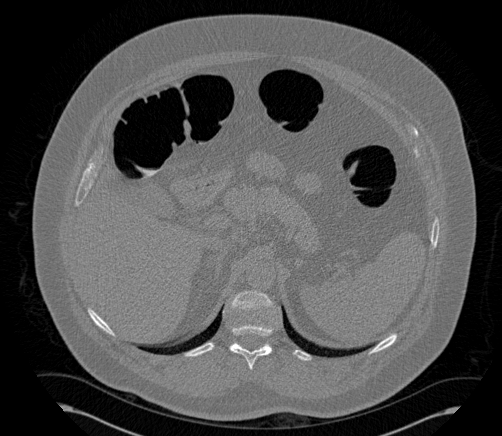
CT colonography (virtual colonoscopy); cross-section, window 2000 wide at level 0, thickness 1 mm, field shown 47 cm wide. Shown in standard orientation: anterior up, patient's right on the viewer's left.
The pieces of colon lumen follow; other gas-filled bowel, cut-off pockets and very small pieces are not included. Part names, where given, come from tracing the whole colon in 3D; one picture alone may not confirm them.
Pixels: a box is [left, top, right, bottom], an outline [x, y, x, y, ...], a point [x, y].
Patient supine (lying on the back): fluid settles along the back wall.
The slice lies about 16 cm above the top of the iliac crests. Colon lumen: 4 pieces.
Right colic (hepatic) flexure, on the patient's right, at [114, 88, 185, 177]: 4.6 cm wide, a little fluid, contrast-tagged, about 350 HU, up to 9 mm deep, fluid at [141, 167, 159, 176]. Transverse colon, on the patient's right, at [182, 75, 233, 142]: 4.2 cm wide, filled with gas. Transverse colon, on the patient's left, at [259, 70, 322, 131]: 4.7 cm wide, gas-filled, no fluid. Descending colon near the splenic flexure, on the patient's left, at [343, 146, 395, 206]: 3.4 cm wide, filled with gas.